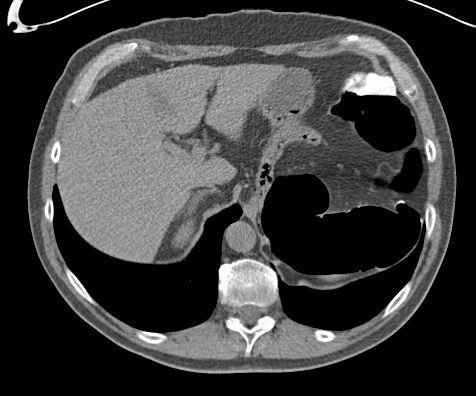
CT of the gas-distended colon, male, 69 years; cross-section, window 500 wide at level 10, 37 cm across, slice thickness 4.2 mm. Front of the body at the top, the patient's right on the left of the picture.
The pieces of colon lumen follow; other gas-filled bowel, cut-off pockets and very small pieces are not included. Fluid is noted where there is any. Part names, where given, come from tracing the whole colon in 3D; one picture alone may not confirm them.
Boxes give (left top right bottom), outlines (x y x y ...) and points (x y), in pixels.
The fluid lies against the front wall of the bowel, so the patient is prone (face down).
Height: about 16 cm above the iliac crests. The open lumen of the colon shows in 3 places.
| Part | Side | Place | Width | Content |
| --- | --- | --- | --- | --- |
| colon | on the patient's left | (262 176 418 273) | 4.6 cm | gas |
| colon | on the patient's left | outline (371 73 389 76 396 86 397 100 407 109 413 124 412 137 406 144 394 148 381 147 364 137 357 126 367 114 363 107 354 117 331 111 346 95 344 87 348 78) | 3.7 cm | fluid fills about 30%, tagged bright, near 280 HU, up to 20 mm deep, fluid at (344 73 399 98) |
| colon | on the patient's left | (407 155 418 180) | 0.8 cm | gas |